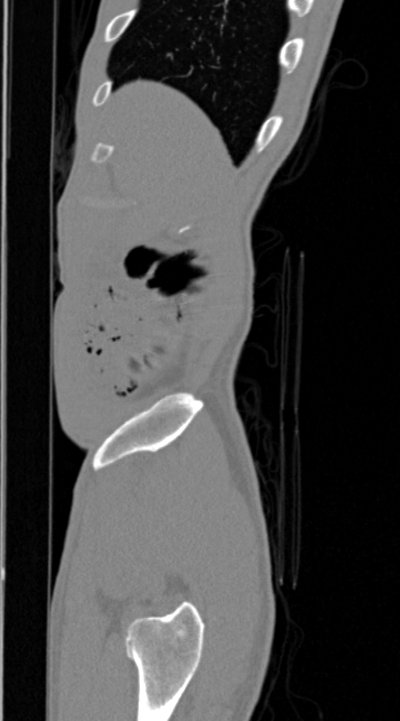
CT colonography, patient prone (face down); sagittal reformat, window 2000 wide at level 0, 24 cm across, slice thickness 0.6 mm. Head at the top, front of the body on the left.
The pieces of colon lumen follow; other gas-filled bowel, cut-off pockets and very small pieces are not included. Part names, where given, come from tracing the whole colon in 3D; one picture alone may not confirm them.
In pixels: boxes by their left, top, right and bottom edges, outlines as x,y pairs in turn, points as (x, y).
The plane lies 11 cm right of the midline. 2 separate pieces of colon lumen.
Ascending colon at outline (139,246,142,246,145,249,154,250,162,257,154,260,142,275,141,274,138,277,136,275,135,277,133,277,128,273,125,261,131,250,138,248): 1.4 cm wide, no fluid. Ascending colon at outline (182,253,192,257,188,259,187,264,193,269,200,270,202,274,191,278,184,288,172,294,167,294,158,286,150,287,148,280,154,277,160,263,164,259,175,257): 2.0 cm wide, filled with gas.